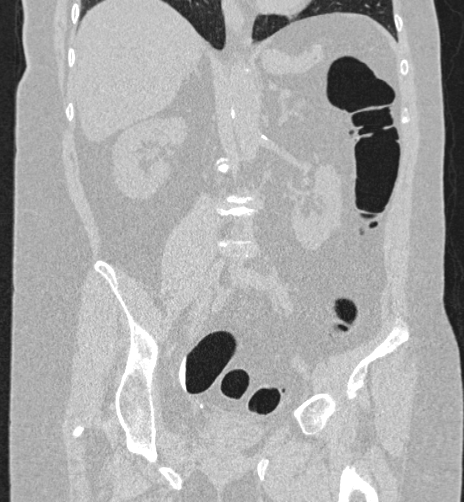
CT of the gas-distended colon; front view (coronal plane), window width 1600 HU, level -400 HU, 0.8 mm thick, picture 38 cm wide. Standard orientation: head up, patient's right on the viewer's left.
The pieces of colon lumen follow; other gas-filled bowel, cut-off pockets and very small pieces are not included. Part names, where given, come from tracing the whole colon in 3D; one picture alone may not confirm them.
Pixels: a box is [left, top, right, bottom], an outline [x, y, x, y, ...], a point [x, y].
The fluid lies against the right wall of the bowel, so the patient is in right lateral decubitus.
Colon lumen: 6 pieces.
Sigmoid colon near the rectum, on the patient's right, at outline [215, 332, 229, 333, 234, 340, 233, 351, 208, 387, 197, 393, 191, 393, 186, 387, 185, 390, 180, 382, 181, 363, 184, 357, 187, 360, 199, 342]: 2.8 cm wide, about 10% fluid, tagged bright, near 690 HU, up to 6 mm deep, fluid at [179, 362, 186, 389]. Sigmoid colon, near the midline, at [221, 370, 248, 398]: 1.9 cm wide, gas only. Sigmoid colon, near the midline, at [249, 389, 279, 414]: 1.9 cm wide, no fluid. Descending colon running into the splenic flexure, on the patient's left, at [327, 57, 394, 111]: 3.9 cm wide, gas only. Junction of the sigmoid and descending colon, on the patient's left, at [336, 299, 355, 321]: 1.4 cm wide, no fluid. Descending colon near the splenic flexure, on the patient's left, at [352, 107, 399, 212]: 3.4 cm wide, gas-filled, no fluid.